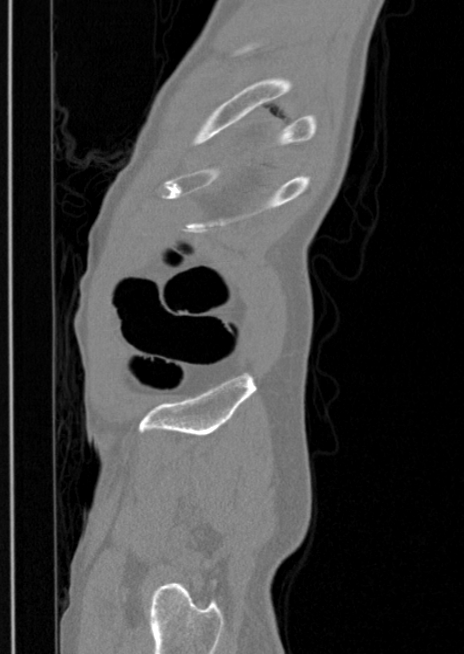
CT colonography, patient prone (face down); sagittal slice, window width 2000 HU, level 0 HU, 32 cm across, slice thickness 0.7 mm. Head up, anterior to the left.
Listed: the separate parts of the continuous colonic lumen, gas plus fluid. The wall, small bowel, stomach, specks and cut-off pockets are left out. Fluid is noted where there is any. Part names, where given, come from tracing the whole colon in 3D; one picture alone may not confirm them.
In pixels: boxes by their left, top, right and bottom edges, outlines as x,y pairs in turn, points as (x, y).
The plane lies 15 cm left of the midline. One piece of colon lumen.
Transverse colon at (l=167, t=252, r=181, b=265): 0.8 cm wide.